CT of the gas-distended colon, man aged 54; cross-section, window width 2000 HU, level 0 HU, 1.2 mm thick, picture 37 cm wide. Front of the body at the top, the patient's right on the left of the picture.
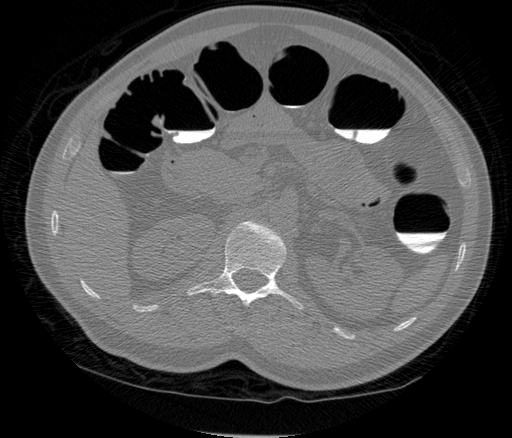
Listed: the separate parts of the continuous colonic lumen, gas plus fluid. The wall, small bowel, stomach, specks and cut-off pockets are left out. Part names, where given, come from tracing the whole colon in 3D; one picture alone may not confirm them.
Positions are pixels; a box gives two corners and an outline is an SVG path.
Position: supine (face up), as the fluid layers on the back side.
The slice lies about 10 cm above the top of the iliac crests. The open lumen of the colon shows in 6 places.
| Part | Side | Place | Width | Content |
| --- | --- | --- | --- | --- |
| right colic (hepatic) flexure running into the ascending colon | on the patient's right | outline M166 70L183 75L181 84L200 102L213 124V133L199 141L177 142L164 126L165 115L156 113L150 123L160 132L151 130L149 134L161 138V142L146 152L127 146V150L143 159L132 170L106 168L99 154L101 139L121 145L104 126L109 111L124 94L132 95L128 87L135 79L139 77L142 81L147 75L152 83L153 71L162 77Z | 3.0 cm | 10% of it is fluid, tagged bright, near 1160 HU, up to 12 mm deep, fluid at x1=166 y1=127 x2=214 y2=142 |
| transverse colon | near the midline | outline M219 42L231 45L261 79L260 94L247 107L224 108L194 68L202 50H216Z | 3.5 cm | no fluid |
| transverse colon | on the patient's left | x1=269 y1=46 x2=328 y2=108 | 3.6 cm | no fluid |
| transverse colon | on the patient's left | x1=329 y1=75 x2=404 y2=143 | 4.5 cm | fluid fills about 20%, tagged bright, near 1210 HU, up to 12 mm deep, fluid at x1=336 y1=127 x2=391 y2=143 |
| descending colon | on the patient's left | x1=394 y1=194 x2=448 y2=253 | 3.7 cm | about 30% fluid, tagged (980 HU), up to 17 mm deep, fluid at x1=397 y1=231 x2=445 y2=253 |
| descending colon | on the patient's left | x1=396 y1=167 x2=413 y2=182 | 1.0 cm | gas only |